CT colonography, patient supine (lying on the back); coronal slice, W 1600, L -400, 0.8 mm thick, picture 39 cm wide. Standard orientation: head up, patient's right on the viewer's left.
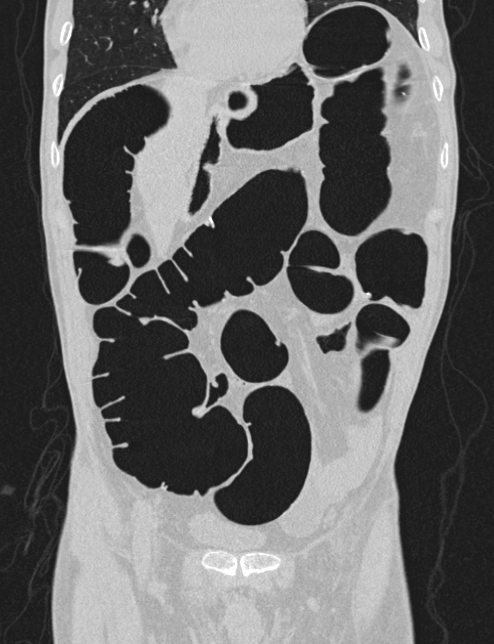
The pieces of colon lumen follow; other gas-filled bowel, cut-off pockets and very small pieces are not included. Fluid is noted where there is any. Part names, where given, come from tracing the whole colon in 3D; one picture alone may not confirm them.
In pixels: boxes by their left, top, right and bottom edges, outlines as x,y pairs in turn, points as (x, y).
The open lumen of the colon shows in 9 places.
1. Colon, on the patient's right: outline (136,85,148,87,162,97,167,117,156,130,143,136,144,143,136,153,125,144,122,146,133,159,131,170,124,170,131,177,126,190,128,223,116,242,77,244,74,224,79,222,63,188,66,143,76,124,98,101); 4.8 cm wide.
2. Colon, on the patient's right: (l=74, t=251, r=128, b=303); 3.1 cm wide.
3. Colon, across the midline: outline (267,170,299,173,307,205,292,243,279,251,282,264,272,279,258,285,247,275,252,290,246,294,225,289,219,300,203,306,193,299,187,309,196,323,190,329,165,315,137,317,142,326,161,320,186,336,185,348,162,357,190,353,196,358,205,394,191,415,200,419,213,407,224,407,245,433,246,457,202,495,196,488,179,494,164,480,149,486,113,457,114,448,129,443,112,443,106,423,121,418,104,418,102,411,125,396,100,406,95,401,93,380,110,374,93,375,100,343,115,339,97,334,94,315,114,307,130,316,117,302,126,295,135,299,133,284,151,270,169,295,158,269,168,260,187,283,174,254,182,248,192,258,185,245,190,235,203,224,214,228,214,211); 5.9 cm wide.
4. Colon, on the patient's right: (l=127, t=235, r=149, b=266); 1.6 cm wide.
5. Colon, near the midline: outline (266,386,287,389,301,405,310,435,309,462,302,486,286,509,265,522,240,523,218,508,215,493,228,486,253,459,249,429,252,423,244,420,244,403,252,392); 4.6 cm wide.
6. Colon, near the midline: (l=221, t=310, r=287, b=382); 4.1 cm wide.
7. Colon, on the patient's left: (l=303, t=6, r=388, b=76); 4.8 cm wide.
8. Colon, on the patient's left: (l=319, t=69, r=390, b=234); 5.2 cm wide.
9. Colon, on the patient's left: (l=355, t=229, r=426, b=307); 5.0 cm wide.